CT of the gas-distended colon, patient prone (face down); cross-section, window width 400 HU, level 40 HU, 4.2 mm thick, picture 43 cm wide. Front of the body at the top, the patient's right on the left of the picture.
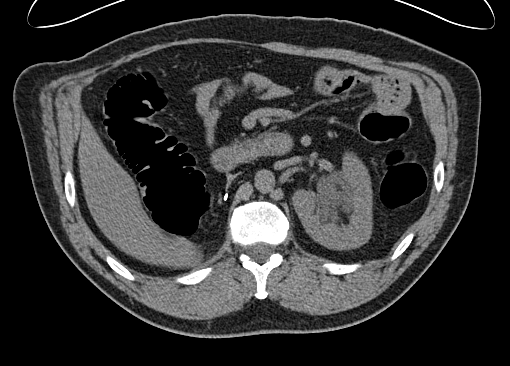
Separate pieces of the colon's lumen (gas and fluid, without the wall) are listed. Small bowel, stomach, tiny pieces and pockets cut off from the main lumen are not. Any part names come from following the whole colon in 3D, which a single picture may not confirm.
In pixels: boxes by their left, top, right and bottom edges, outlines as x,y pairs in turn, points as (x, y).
The slice lies about 11 cm above the iliac crests. 3 separate pieces of colon lumen.
1. Hepatic flexure running into the ascending colon, on the patient's right: outline (120,119,150,130,159,129,163,135,153,140,154,146,172,137,175,143,164,150,169,153,183,145,185,149,176,156,187,154,193,159,192,164,182,164,180,168,191,168,186,171,187,176,200,172,204,180,196,187,203,190,197,197,207,196,207,202,192,232,168,230,154,219,157,211,144,200,148,185,142,185,144,181,138,179,153,166,149,162,134,171,140,162,132,166,130,161,126,162,127,152,120,152,117,139,109,133,111,124,105,123); 4.0 cm wide; filled with gas.
2. Transverse colon near the hepatic flexure, on the patient's right: outline (131,75,137,79,141,77,145,82,149,80,146,75,149,76,158,93,164,96,164,104,157,108,147,97,142,97,140,103,152,111,151,113,123,115,106,110,109,91,114,92,116,90,114,86,122,89,123,86,118,82,124,77,132,84); 2.3 cm wide; no fluid.
3. Descending colon, on the patient's left: (l=381, t=165, r=424, b=205); 2.9 cm wide; gas only.